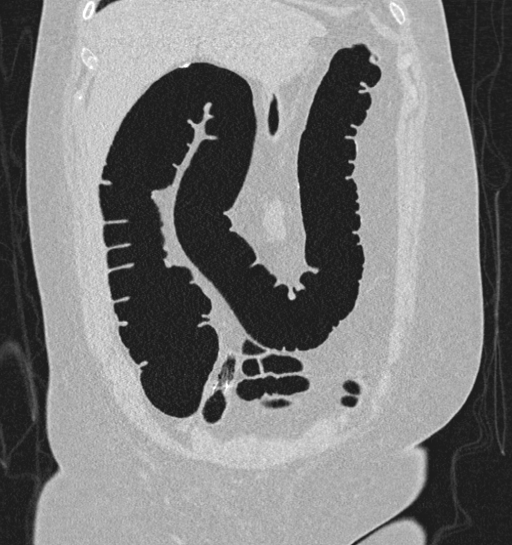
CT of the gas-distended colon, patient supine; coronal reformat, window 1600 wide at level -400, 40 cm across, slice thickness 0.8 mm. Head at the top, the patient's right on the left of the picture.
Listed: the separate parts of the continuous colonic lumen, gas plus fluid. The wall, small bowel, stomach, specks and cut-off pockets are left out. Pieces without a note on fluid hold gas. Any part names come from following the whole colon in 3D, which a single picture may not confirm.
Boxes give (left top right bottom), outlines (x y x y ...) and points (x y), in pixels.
The open lumen of the colon shows in 3 places.
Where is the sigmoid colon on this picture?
On the patient's left, (342 396 356 406), 0.8 cm wide; on the patient's left, (344 381 358 393), 0.8 cm wide.
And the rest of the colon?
Loop of colon, across the midline, outline (355 45 367 49 380 76 372 86 358 83 364 88 357 92 367 92 370 103 362 121 349 125 355 133 343 136 354 143 354 158 347 160 353 168 344 178 356 187 359 226 351 233 363 257 352 308 314 347 270 347 247 332 186 254 174 209 200 143 218 138 206 132 214 117 213 103 206 101 199 122 186 120 193 137 180 163 171 164 171 183 149 196 161 222 164 265 187 268 188 283 209 299 209 311 200 315 208 320 196 326 210 326 218 348 196 409 181 417 165 413 141 381 141 368 149 362 136 363 119 332 128 322 119 320 114 304 130 296 114 299 109 283 112 271 135 264 109 266 110 250 132 244 107 246 104 226 129 220 106 220 100 199 99 185 113 183 102 174 123 120 152 84 196 62 246 82 255 132 240 189 222 214 230 221 228 231 251 248 255 259 249 266 262 265 275 279 272 287 284 285 294 300 293 288 306 288 301 276 320 269 306 260 300 141 331 60), 5.7 cm wide, gas, with bright residue at its wall.